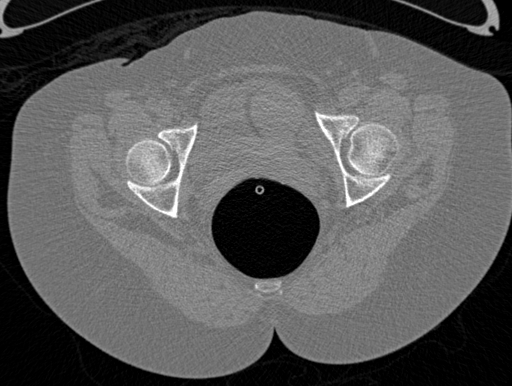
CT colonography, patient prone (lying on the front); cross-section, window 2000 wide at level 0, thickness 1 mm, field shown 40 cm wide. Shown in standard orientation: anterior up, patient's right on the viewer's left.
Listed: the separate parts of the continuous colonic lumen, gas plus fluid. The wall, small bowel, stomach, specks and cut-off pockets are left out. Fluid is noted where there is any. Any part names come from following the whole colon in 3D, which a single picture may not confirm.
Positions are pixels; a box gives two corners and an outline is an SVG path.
The slice lies about 13 cm below the iliac crests. The open lumen of the colon shows in one place.
1. Rectum, across the midline: x1=212 y1=179 x2=318 y2=277; 7.4 cm wide.